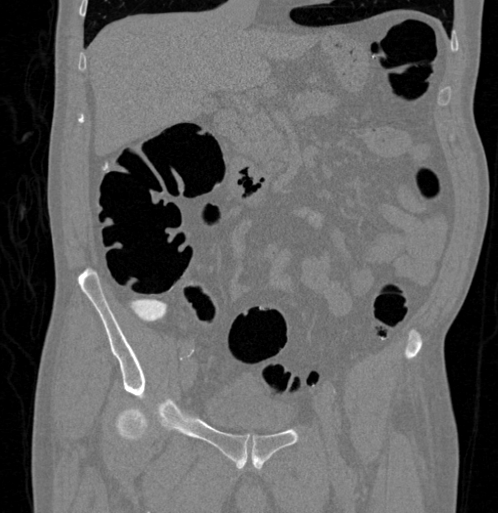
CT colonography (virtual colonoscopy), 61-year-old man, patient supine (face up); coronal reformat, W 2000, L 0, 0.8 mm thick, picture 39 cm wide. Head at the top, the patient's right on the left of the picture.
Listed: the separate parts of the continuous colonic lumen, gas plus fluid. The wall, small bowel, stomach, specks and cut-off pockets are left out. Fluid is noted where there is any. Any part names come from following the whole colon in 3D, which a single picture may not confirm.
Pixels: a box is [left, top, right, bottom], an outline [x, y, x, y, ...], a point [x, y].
Colon lumen: 9 pieces.
1. Ascending colon near the cecum, on the patient's right: outline [124, 149, 136, 155, 158, 181, 161, 190, 148, 188, 151, 203, 156, 205, 162, 200, 163, 206, 172, 203, 179, 210, 179, 225, 163, 230, 168, 234, 166, 242, 171, 243, 182, 233, 184, 240, 176, 250, 181, 253, 188, 246, 191, 249, 178, 278, 168, 289, 157, 293, 135, 291, 132, 286, 139, 280, 132, 275, 120, 284, 107, 262, 106, 254, 121, 249, 123, 244, 104, 244, 103, 229, 115, 223, 110, 216, 100, 220, 100, 187, 109, 172, 130, 173, 117, 161]; 3.9 cm wide.
2. Cecum, on the patient's right: [130, 299, 167, 321]; 1.7 cm wide; fluid-filled, almost no gas, tagged (660 HU).
3. Right colic (hepatic) flexure, on the patient's right: outline [183, 123, 199, 127, 195, 132, 198, 135, 207, 133, 213, 137, 224, 166, 222, 178, 208, 192, 193, 197, 184, 195, 183, 178, 170, 165, 178, 193, 171, 194, 142, 147, 166, 129]; 3.7 cm wide.
4. Sigmoid colon, near the midline: [229, 307, 286, 363]; 3.7 cm wide.
5. Sigmoid colon, near the midline: outline [276, 365, 282, 367, 283, 374, 286, 374, 288, 372, 290, 374, 287, 379, 286, 386, 282, 390, 279, 390, 273, 383, 271, 385, 268, 383, 263, 375, 263, 372, 266, 368, 269, 366]; 1.4 cm wide.
6. Sigmoid colon, on the patient's left: [307, 372, 318, 384]; 0.7 cm wide.
7. Sigmoid-descending junction, on the patient's left: [374, 294, 406, 325]; 2.1 cm wide.
8. Descending colon running into the splenic flexure, on the patient's left: [380, 19, 436, 98]; 3.2 cm wide.
9. Descending colon, on the patient's left: [417, 169, 438, 196]; 1.5 cm wide.